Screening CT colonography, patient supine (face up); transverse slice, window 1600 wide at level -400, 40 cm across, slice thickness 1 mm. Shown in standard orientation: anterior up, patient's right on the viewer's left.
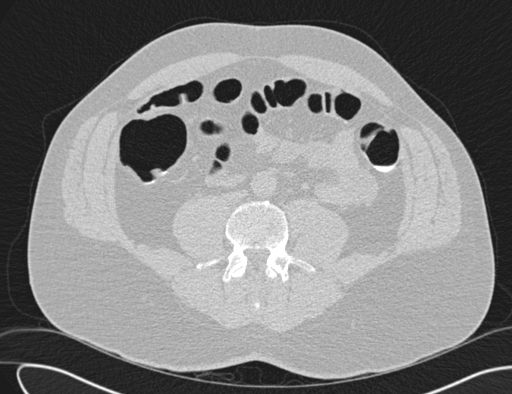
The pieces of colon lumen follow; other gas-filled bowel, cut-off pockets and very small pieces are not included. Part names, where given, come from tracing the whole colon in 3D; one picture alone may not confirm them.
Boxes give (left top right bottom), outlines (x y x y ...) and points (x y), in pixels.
Level: about 1 cm above the iliac crests. 7 separate pieces of colon lumen.
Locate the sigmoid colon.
Near the midline, (251 93 265 112), 0.8 cm wide, gas only; near the midline, (264 80 305 106), 1.7 cm wide, gas only; on the patient's left, (309 95 321 111), 0.9 cm wide, no fluid; on the patient's left, (335 93 360 119), 1.8 cm wide, no fluid.
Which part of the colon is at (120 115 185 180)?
Upper cecum or lowest ascending colon, 3.8 cm wide, filled with gas.
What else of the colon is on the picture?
Descending colon near the sigmoid colon, on the patient's left, (361 123 380 136), 0.6 cm wide, gas only.
Descending colon, on the patient's left, (366 130 398 171), 2.2 cm wide, 15% of it is fluid, contrast-tagged, about 500 HU, up to 7 mm deep, fluid at (374 163 394 171).